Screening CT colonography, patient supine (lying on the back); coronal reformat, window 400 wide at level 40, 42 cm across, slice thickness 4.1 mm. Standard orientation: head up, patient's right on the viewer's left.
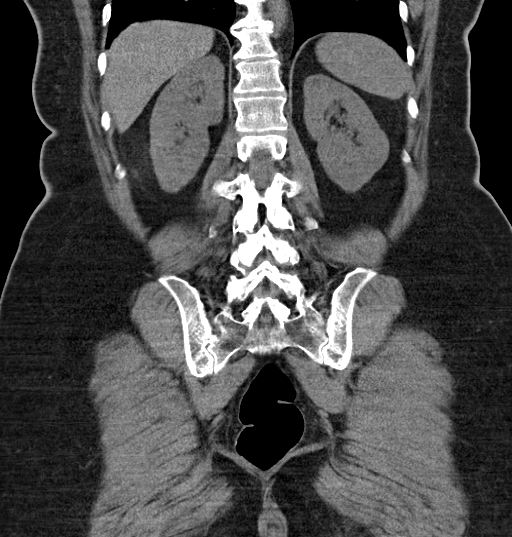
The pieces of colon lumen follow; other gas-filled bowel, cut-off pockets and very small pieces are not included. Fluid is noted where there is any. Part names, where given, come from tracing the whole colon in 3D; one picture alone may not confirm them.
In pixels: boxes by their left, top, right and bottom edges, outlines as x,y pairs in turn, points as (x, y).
Colon lumen: one piece.
| Part | Side | Place | Width |
| --- | --- | --- | --- |
| rectum | near the midline | (l=238, t=368, r=302, b=468) | 3.7 cm |